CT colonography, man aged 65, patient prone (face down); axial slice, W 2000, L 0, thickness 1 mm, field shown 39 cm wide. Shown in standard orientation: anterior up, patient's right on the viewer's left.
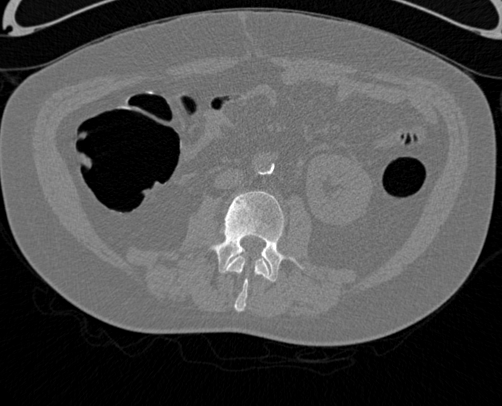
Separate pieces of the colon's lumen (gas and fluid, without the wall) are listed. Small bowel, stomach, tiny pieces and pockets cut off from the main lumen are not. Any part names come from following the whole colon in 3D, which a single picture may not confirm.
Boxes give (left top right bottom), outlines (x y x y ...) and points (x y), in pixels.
Height: about 4 cm above the top of the iliac crests. 4 separate pieces of colon lumen.
1. Ascending colon, on the patient's right: (77 110 179 211); 6.0 cm wide; gas-filled; some tagged residue lies along the wall.
2. Cecum, on the patient's right: outline (143 94 150 96 155 95 164 99 171 114 170 119 159 117 138 105 129 103 129 100 132 97); 1.4 cm wide; filled with gas.
3. Cecum, on the patient's right: (183 97 194 112); 0.6 cm wide; no fluid.
4. Descending colon, on the patient's left: (383 158 424 196); 2.9 cm wide; no fluid.